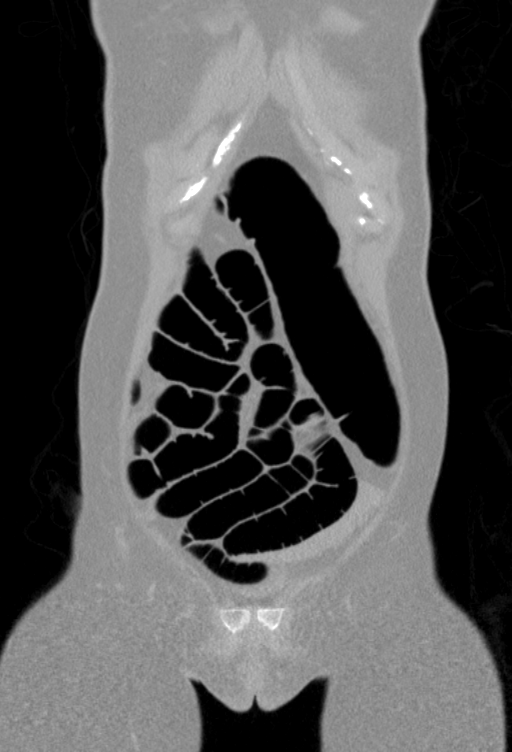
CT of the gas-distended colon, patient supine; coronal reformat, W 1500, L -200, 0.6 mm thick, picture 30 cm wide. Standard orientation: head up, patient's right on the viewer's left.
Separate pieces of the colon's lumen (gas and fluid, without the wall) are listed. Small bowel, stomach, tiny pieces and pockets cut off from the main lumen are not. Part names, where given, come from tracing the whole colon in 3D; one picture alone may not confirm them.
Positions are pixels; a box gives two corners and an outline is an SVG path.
One piece of colon lumen.
1. Transverse colon near the hepatic flexure, on the patient's left: outline M259 158L280 160L292 168L337 237L333 266L339 268L378 345L397 405L396 447L393 458L385 465L366 457L357 442L343 432L340 423L349 412L334 417L304 373L287 335L278 296L256 247V238L246 235L240 217L232 220L229 215L228 196L237 171Z; 4.5 cm wide; no fluid.